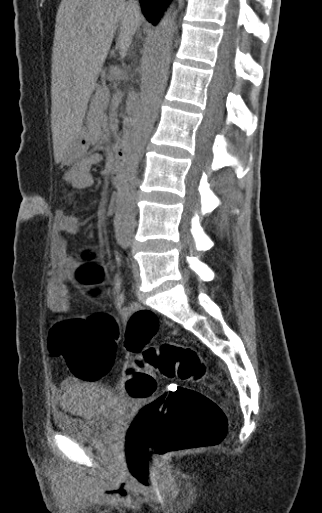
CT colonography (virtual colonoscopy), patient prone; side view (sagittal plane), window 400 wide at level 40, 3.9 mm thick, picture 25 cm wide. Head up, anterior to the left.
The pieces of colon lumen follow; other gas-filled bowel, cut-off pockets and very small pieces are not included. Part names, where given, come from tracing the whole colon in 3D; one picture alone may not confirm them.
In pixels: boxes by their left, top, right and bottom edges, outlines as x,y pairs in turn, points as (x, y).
The plane lies in the midline. Colon lumen: 7 pieces.
Transverse colon at (l=49, t=315, r=116, b=380): 3.6 cm wide, gas only. Transverse colon at (l=79, t=266, r=100, b=281): 1.2 cm wide, gas-filled, no fluid. Sigmoid colon at (l=126, t=311, r=156, b=351): 2.0 cm wide, filled with gas. Sigmoid colon at (l=127, t=374, r=154, b=395): 1.5 cm wide, filled with gas. Rectum at outline (163,395,159,403,155,405,156,414,148,437,148,443,142,451,146,454,146,470,142,476,143,482,130,468,127,452,128,435,141,412): 1.6 cm wide, gas, with bright residue at its wall. Sigmoid colon at outline (164,345,192,352,198,360,198,365,194,372,187,377,181,377,179,375,182,361,180,358,174,360,172,365,173,375,171,376,165,374,157,364,154,365,150,363,144,353,152,349,155,359,158,360,162,353,162,346): 1.3 cm wide, no fluid. Rectum at (l=156, t=387, r=225, b=452): 3.9 cm wide, gas, with bright residue at its wall.